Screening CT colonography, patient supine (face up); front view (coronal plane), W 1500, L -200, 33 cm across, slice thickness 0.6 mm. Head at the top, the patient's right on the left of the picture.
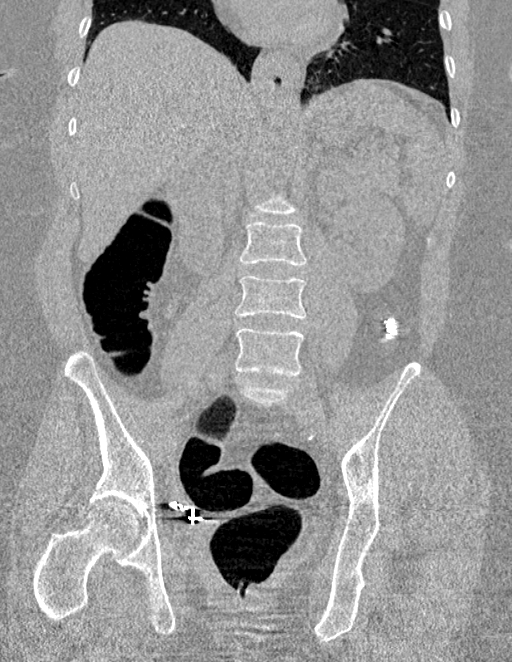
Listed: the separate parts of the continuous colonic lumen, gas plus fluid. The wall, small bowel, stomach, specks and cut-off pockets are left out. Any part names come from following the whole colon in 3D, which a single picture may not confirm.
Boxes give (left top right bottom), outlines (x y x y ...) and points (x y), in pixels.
Colon lumen: 6 pieces.
Colon, on the patient's right, at outline (132 215 166 227 170 240 159 277 155 282 147 280 145 285 149 289 142 290 147 295 141 298 147 303 146 308 137 314 146 320 151 337 148 360 138 372 128 373 121 371 114 360 128 350 106 351 102 347 101 340 106 335 95 331 83 293 87 273): 3.8 cm wide, gas only. Colon, on the patient's right, at outline (152 201 163 202 163 204 167 207 170 214 169 221 147 213 143 209 143 206 146 202): 1.0 cm wide, no fluid. Colon, on the patient's right, at outline (190 438 219 448 218 460 204 469 200 477 234 470 249 475 252 484 246 503 221 510 209 510 195 504 181 480 179 468): 2.4 cm wide, gas-filled, no fluid. Rectum, near the midline, at outline (273 506 295 511 300 524 296 537 271 564 272 571 262 581 250 579 244 588 249 580 243 577 234 577 229 583 213 557 211 541 214 534 230 520 254 513 266 514 264 510 273 515 274 510 281 509): 3.8 cm wide, filled with gas. Colon, near the midline, at (252 443 319 498): 3.0 cm wide, gas only. Colon, on the patient's left, at (382 314 402 338): 0.9 cm wide, filled with fluid, tagged (1340 HU).